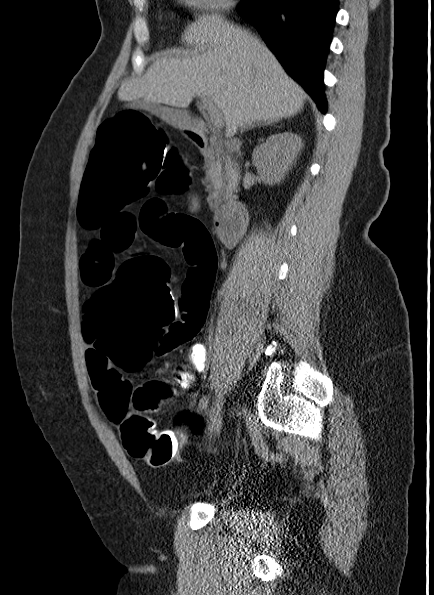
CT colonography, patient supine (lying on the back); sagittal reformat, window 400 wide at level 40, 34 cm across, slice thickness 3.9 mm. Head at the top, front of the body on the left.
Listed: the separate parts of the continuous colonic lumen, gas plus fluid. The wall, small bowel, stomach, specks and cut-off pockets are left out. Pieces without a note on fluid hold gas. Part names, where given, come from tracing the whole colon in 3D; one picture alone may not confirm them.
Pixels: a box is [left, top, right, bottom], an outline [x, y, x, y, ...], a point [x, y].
The plane lies 4 cm right of the midline. 4 separate pieces of colon lumen.
Transverse colon at outline [124, 112, 141, 115, 163, 136, 160, 165, 153, 177, 144, 156, 139, 173, 146, 179, 145, 193, 119, 205, 96, 225, 88, 226, 80, 219, 78, 210, 98, 129, 107, 121, 120, 125, 117, 118]: 4.2 cm wide. Cecum at outline [146, 256, 160, 259, 168, 268, 167, 279, 162, 282, 172, 300, 173, 316, 157, 328, 159, 332, 141, 367, 129, 370, 95, 346, 101, 336, 92, 336, 85, 305, 115, 283, 126, 262]: 5.2 cm wide, gas, with bright residue at its wall. Right colic (hepatic) flexure at [158, 163, 185, 191]: 1.6 cm wide. Right colic (hepatic) flexure at [164, 153, 174, 166]: 0.6 cm wide.